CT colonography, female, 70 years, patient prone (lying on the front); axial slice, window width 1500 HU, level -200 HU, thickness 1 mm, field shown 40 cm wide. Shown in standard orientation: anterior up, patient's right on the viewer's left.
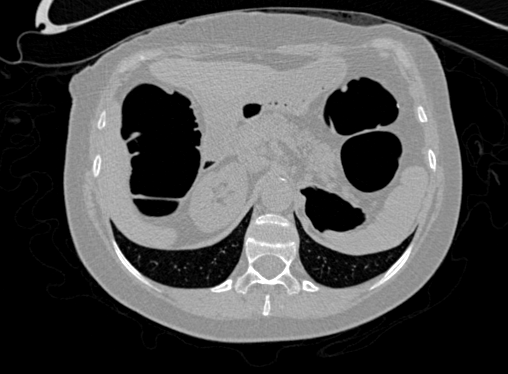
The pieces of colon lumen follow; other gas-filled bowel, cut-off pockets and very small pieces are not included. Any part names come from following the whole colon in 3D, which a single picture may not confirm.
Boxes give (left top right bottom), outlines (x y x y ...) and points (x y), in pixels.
Height: about 13 cm above the iliac crests. 4 separate pieces of colon lumen.
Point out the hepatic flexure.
Transverse colon running into the hepatic flexure, on the patient's right, (121 84 200 197), 4.7 cm wide, no fluid; on the patient's right, (134 199 177 215), 1.2 cm wide, filled with gas.
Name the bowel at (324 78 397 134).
Transverse colon near the splenic flexure, 3.6 cm wide, gas only.
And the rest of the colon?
Descending colon near the splenic flexure, on the patient's left, (341 132 401 191), 4.2 cm wide, gas only.